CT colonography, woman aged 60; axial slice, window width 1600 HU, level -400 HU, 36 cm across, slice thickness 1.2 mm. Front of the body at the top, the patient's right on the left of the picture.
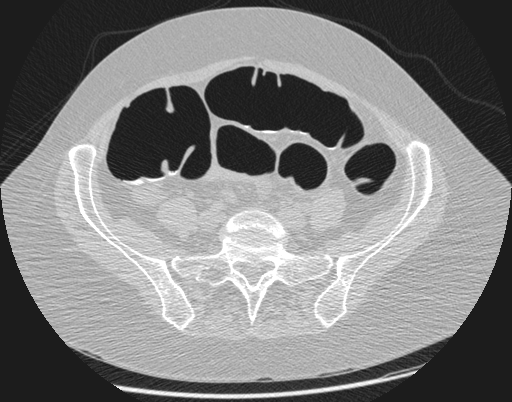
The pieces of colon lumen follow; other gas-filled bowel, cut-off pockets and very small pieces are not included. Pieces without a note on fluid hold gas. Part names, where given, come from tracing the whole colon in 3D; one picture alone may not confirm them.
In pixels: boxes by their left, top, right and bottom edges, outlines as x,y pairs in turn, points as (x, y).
Patient supine (lying on the back): fluid settles along the posterior wall.
Height: about 4 cm below the iliac crests. The open lumen of the colon shows in 5 places.
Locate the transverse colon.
Across the midline, outline (241,67,253,67,252,87,261,69,262,76,267,72,275,75,279,88,280,75,291,75,343,98,361,124,362,136,342,146,344,132,334,145,327,146,308,131,284,126,286,130,265,133,250,124,218,116,210,109,205,90,215,77), 3.5 cm wide.
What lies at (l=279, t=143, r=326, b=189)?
Sigmoid colon, 2.5 cm wide.
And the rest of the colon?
Stretch from the ascending colon to the cecum, on the patient's right, (l=107, t=86, r=210, b=184), 4.3 cm wide, a little fluid, contrast-tagged, about 280 HU, up to 6 mm deep, fluid at (l=122, t=176, r=162, b=184).
Sigmoid colon, near the midline, (l=217, t=126, r=274, b=174), 2.8 cm wide.
Sigmoid-descending junction, on the patient's left, outline (375,144,388,146,394,156,394,166,378,189,370,193,362,192,357,187,374,180,366,176,357,176,351,179,346,174,345,167,350,158,358,151,365,146), 2.4 cm wide.